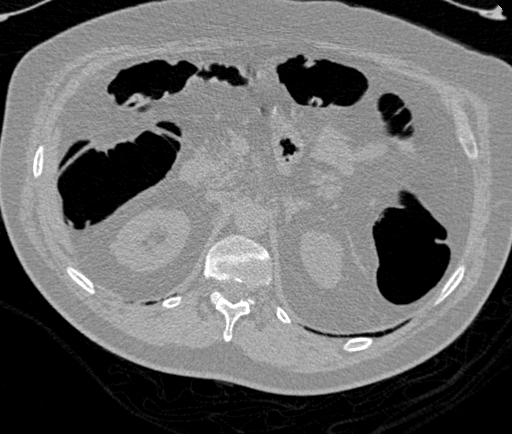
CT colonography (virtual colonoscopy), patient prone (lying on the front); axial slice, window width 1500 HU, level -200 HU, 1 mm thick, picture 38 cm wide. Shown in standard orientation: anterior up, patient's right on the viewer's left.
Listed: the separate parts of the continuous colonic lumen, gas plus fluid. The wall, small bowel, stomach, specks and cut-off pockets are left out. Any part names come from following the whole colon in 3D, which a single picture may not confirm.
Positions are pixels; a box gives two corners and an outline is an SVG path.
The slice lies about 14 cm above the top of the iliac crests. Colon lumen: 8 pieces.
Hepatic flexure, on the patient's right, at outline M146 131L179 144L164 176L104 218L94 223L86 219L82 228H76L64 213L59 178L90 149L108 157V150L121 143L135 144Z: 4.6 cm wide, no fluid. Ascending colon near the hepatic flexure, on the patient's right, at x1=60 y1=141 x2=87 y2=166: 0.5 cm wide, no fluid. Transverse colon, on the patient's right, at outline M156 60L164 61L170 66L185 61L193 65L196 70L186 78L183 86L177 91L164 90L158 98L136 91L118 103L115 94L108 91L109 85L118 74L122 70Z: 2.5 cm wide, filled with gas. Transverse colon near the hepatic flexure, on the patient's right, at x1=157 y1=122 x2=180 y2=135: 0.6 cm wide, gas only. Transverse colon, near the midline, at outline M212 65L223 66L226 69L230 67L236 69L237 74L241 77L244 82L242 84H232L228 81L229 80L227 78H219L217 75L206 77L205 75L203 76L201 74H198L203 70L205 72H210L212 70Z: 0.9 cm wide, gas only. Transverse colon, on the patient's left, at x1=277 y1=55 x2=367 y2=106: 2.8 cm wide, no fluid. Descending colon near the left colic (splenic) flexure, on the patient's left, at x1=373 y1=192 x2=449 y2=303: 4.7 cm wide, filled with gas. Transverse colon near the left colic (splenic) flexure, on the patient's left, at outline M385 94L397 96L403 104L392 113L393 116L399 114L405 108L409 112V120L401 128V130L405 132L409 127L408 130L411 132L408 134L403 135L398 132L393 134L390 131V121L384 118L385 116L383 115V112L379 109L380 99Z: 1.4 cm wide, gas-filled, no fluid.
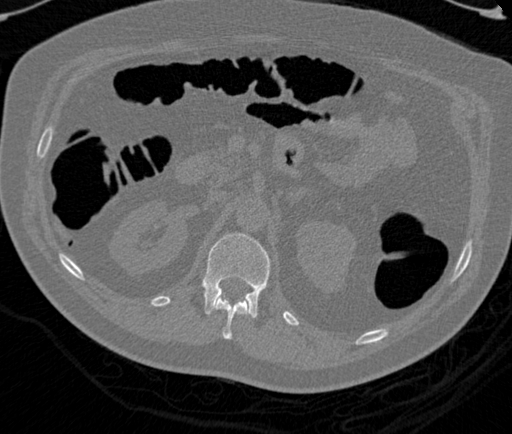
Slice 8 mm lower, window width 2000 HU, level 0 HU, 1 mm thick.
6 separate pieces of colon lumen.
Ascending colon near the hepatic flexure, on the patient's right, at x1=52 y1=137 x2=117 y2=228: 3.7 cm wide, no fluid. Transverse colon, on the patient's right, at outline M244 57L250 62L259 60L267 73L271 67L269 76L279 89L278 95H260L255 90L256 78L244 92L235 94L227 93L221 86L215 89L212 83H208L207 88L186 80L182 83L181 96L170 103H163L160 96H155L145 104L121 97L114 85L118 72L127 69L173 63L202 65L214 59L220 62L227 59L238 69L237 60Z: 2.6 cm wide, gas only. Hepatic flexure, on the patient's right, at outline M137 145L142 155L152 168L153 174L150 176L144 175L142 178L135 180L125 161L122 158L121 152L125 147H127L129 153L133 155L135 153L134 146Z: 1.5 cm wide, gas-filled, no fluid. Transverse colon running into the hepatic flexure, on the patient's right, at outline M154 137L164 138L169 143L170 146V153L168 159L162 166V169L160 171L158 170L152 160L148 148L143 143L145 140L152 139Z: 1.6 cm wide, gas only. Transverse colon, on the patient's left, at x1=275 y1=56 x2=353 y2=103: 2.9 cm wide, gas-filled, no fluid. Descending colon, on the patient's left, at x1=375 y1=214 x2=447 y2=307: 3.5 cm wide, gas-filled, no fluid.
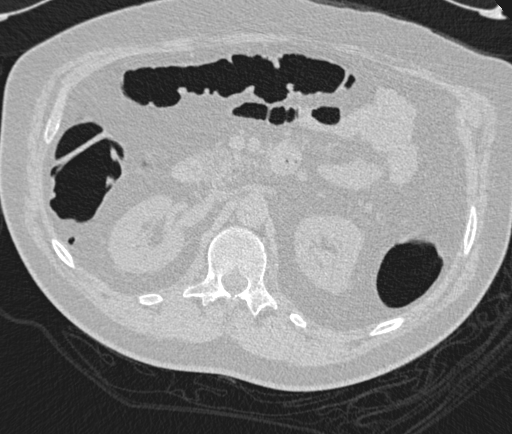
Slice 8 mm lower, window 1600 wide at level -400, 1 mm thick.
4 separate pieces of colon lumen.
Ascending colon near the hepatic flexure, on the patient's right, at outline M104 139L121 148L122 156L111 144L109 146V156L117 162L119 175L116 178L108 174L105 177L104 186L109 188L89 218L78 220L60 217L50 203L56 197V174H51L52 169L56 167V174L74 157Z: 3.7 cm wide, gas only. Ascending colon near the hepatic flexure, on the patient's right, at outline M86 123L95 124L100 127L101 130L70 151L59 157H56L58 144L65 132L74 126Z: 1.4 cm wide, gas only. Transverse colon, across the midline, at outline M291 54L336 65L343 70V77L330 92L305 93L294 90L295 84L287 82L285 97L272 102L256 94L253 84L226 96L217 89L211 93L208 87L197 93L178 86V100L160 106L152 100L142 104L124 89L128 71L198 67L221 59L232 64L234 55H257L278 69L280 59Z: 2.5 cm wide, no fluid. Descending colon, on the patient's left, at x1=377 y1=243 x2=441 y2=306: 3.9 cm wide, no fluid.